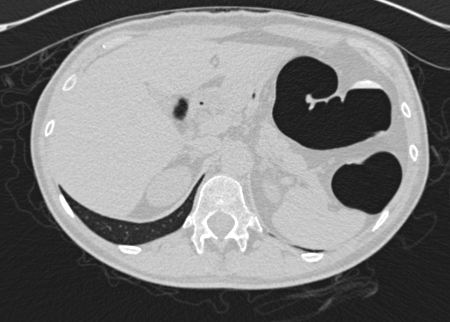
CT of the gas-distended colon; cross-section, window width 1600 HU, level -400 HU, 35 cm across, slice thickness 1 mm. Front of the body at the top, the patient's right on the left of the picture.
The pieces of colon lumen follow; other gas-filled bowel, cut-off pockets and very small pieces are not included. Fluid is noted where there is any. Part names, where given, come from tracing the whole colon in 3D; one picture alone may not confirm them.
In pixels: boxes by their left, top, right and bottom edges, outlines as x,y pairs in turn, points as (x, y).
The fluid lies against the anterior wall of the bowel, so the patient is prone (lying on the front).
The slice lies about 15 cm above the iliac crests. 3 separate pieces of colon lumen.
| Part | Side | Place | Width | Content |
| --- | --- | --- | --- | --- |
| transverse colon near the hepatic flexure | on the patient's right | (l=175, t=100, r=186, b=116) | 0.7 cm | gas |
| transverse colon near the left colic (splenic) flexure | on the patient's left | (l=273, t=57, r=390, b=149) | 3.7 cm | a little fluid, tagged (280 HU), up to 6 mm deep, fluid at (l=354, t=81, r=379, b=88) |
| descending colon | on the patient's left | (l=332, t=152, r=401, b=213) | 3.7 cm | gas |